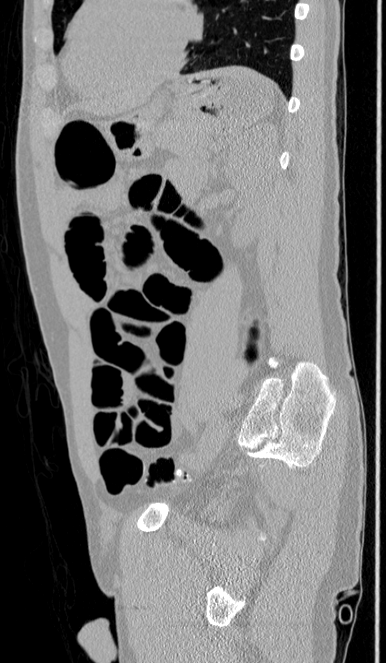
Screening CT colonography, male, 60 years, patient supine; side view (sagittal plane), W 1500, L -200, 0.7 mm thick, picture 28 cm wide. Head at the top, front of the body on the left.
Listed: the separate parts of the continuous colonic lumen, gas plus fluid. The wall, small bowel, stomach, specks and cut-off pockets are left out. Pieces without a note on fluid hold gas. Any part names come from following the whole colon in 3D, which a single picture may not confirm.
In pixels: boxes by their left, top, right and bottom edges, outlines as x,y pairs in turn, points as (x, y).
The plane lies 5 cm left of the midline. The open lumen of the colon shows in 3 places.
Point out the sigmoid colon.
(l=99, t=449, r=142, b=494), 2.5 cm wide; (l=148, t=459, r=173, b=485), 1.4 cm wide.
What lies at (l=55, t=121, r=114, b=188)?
Transverse colon, 3.9 cm wide.